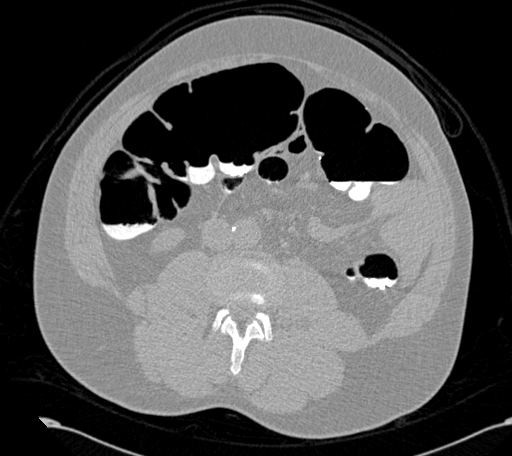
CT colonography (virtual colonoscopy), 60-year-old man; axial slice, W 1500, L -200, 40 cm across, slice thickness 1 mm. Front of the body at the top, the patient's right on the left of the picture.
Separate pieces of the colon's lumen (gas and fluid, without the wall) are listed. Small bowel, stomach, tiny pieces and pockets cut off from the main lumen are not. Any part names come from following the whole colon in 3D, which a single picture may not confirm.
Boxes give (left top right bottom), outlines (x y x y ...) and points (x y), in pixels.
The fluid lies against the back wall of the bowel, so the patient is supine.
Level: about 2 cm above the iliac crests. The open lumen of the colon shows in 4 places.
Loop of colon, on the patient's right, at (100 151 155 239): 3.9 cm wide, fluid fills about 20%, tagged bright, near 550 HU, up to 15 mm deep, fluid at (103 221 152 239). Loop of colon, across the midline, at outline (264 63 283 67 302 86 300 104 288 113 297 117 295 128 277 143 254 151 251 168 240 175 225 173 216 153 207 159 209 180 205 183 181 179 167 161 162 161 159 166 163 173 185 184 189 195 182 206 172 196 174 216 161 216 153 184 160 185 161 179 139 162 153 165 152 159 124 147 123 137 129 126 149 111 170 131 173 125 153 108 163 93 183 83 191 93 195 79): 6.8 cm wide, about 5% fluid, contrast-tagged, about 570 HU, up to 16 mm deep, fluid at (219 161 251 175) and (180 164 209 183). Loop of colon, on the patient's left, at outline (325 88 343 91 363 106 370 117 363 129 366 134 375 124 381 124 396 135 408 164 397 183 375 184 361 200 351 198 345 190 330 183 321 163 325 153 314 147 304 121 306 101): 4.7 cm wide, fluid fills about 10%, tagged bright, near 760 HU, up to 16 mm deep, fluid at (330 180 380 200). Loop of colon, on the patient's left, at (360 255 396 289): 2.5 cm wide, fluid fills about 30%, contrast-tagged, about 1110 HU, up to 11 mm deep, fluid at (363 276 395 289).